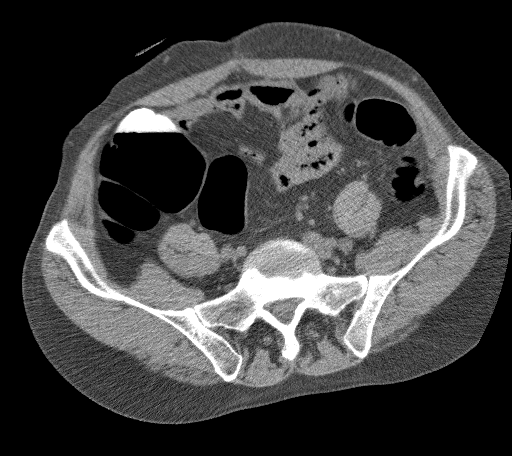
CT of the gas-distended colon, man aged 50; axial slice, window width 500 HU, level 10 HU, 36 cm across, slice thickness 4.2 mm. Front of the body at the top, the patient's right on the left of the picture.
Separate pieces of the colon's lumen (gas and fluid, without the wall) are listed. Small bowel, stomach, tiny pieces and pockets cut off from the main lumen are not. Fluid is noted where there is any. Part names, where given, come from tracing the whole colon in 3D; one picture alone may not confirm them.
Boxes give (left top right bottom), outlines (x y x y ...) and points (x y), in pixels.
Position: prone (face down), as the fluid layers on the front side.
The slice lies about 5 cm below the top of the iliac crests. The open lumen of the colon shows in 6 places.
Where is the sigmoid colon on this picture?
On the patient's right, (199 158 245 231), 3.0 cm wide; on the patient's left, (357 101 413 144), 2.6 cm wide.
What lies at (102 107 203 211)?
Cecum, 5.0 cm wide, about 20% fluid, tagged (400 HU), up to 20 mm deep, fluid at (115 107 181 135).
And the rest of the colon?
Upper cecum or lowest ascending colon, on the patient's right, outline (105 183 116 186 144 202 155 211 156 219 154 222 148 227 140 229 111 215 102 206 100 200 101 188), 2.0 cm wide.
Upper cecum or lowest ascending colon, on the patient's right, (109 225 126 237), 0.6 cm wide.
Junction of the sigmoid and descending colon, on the patient's left, (394 169 411 196), 0.9 cm wide.